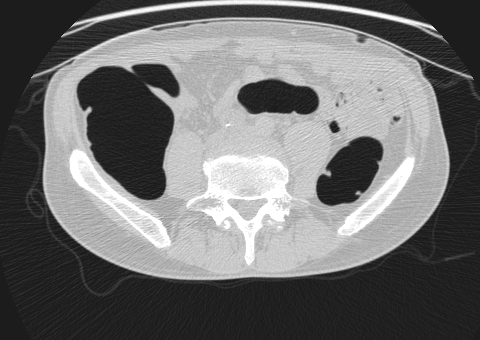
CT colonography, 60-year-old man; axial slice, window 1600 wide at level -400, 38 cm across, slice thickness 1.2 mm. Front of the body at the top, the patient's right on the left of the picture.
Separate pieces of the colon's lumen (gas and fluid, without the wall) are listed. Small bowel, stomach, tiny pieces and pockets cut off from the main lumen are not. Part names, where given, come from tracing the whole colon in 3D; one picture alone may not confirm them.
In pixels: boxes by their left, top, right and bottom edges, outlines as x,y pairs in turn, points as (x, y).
Position: prone (lying on the front), as the fluid layers on the front side.
Height: about 1 cm below the top of the iliac crests. Colon lumen: 3 pieces.
Cecum near the ascending colon, on the patient's right, at (l=77, t=49, r=178, b=199): 6.3 cm wide, fluid fills about 10%, not tagged, about 50 HU, up to 17 mm deep, fluid at (l=92, t=49, r=163, b=70). Sigmoid colon, near the midline, at (l=238, t=80, r=317, b=113): 2.5 cm wide, filled with gas. Junction of the sigmoid and descending colon, on the patient's left, at outline (364,137,376,140,382,150,380,159,375,161,377,169,368,186,363,191,356,190,354,194,358,196,352,201,335,204,321,201,317,194,319,177,330,177,332,173,327,166,336,154,350,146,352,141): 3.4 cm wide, no fluid.